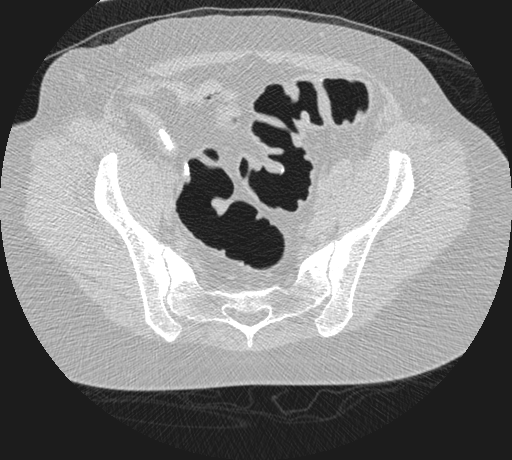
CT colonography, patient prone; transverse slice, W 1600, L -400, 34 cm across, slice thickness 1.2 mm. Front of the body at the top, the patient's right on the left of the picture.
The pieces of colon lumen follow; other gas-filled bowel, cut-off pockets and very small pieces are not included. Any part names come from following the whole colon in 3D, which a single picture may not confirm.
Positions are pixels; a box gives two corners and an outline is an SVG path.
Height: about 6 cm below the iliac crests. The open lumen of the colon shows in 4 places.
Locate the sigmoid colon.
Near the midline, outline M194 159L208 169H221L232 183L229 196L214 195L209 202L218 217L231 204L243 202L256 210L255 220H267L277 229L283 246L273 264L260 268L229 257L224 248L207 244L182 221L176 204L184 185L191 182L189 161Z, 2.9 cm wide, gas, with bright residue at its wall; near the midline, outline M255 122L286 131L292 145L301 148L304 151L303 159L310 163L305 199L298 198L294 210L268 205L250 185L252 170L258 172L263 168L270 174L280 176L285 172V166L269 156L282 155L285 150L267 144L255 134Z, 2.1 cm wide, filled with gas; near the midline, outline M299 82L312 85L315 91L317 113L322 123L318 124L312 121L310 114L302 109L298 115L299 118L291 117L296 130L294 131L277 116L255 109V102L268 86L273 85H279L290 102L296 103L300 97V88L297 84Z, 1.7 cm wide, no fluid.
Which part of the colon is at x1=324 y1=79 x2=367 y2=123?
Junction of the sigmoid and descending colon, 2.0 cm wide, gas only.